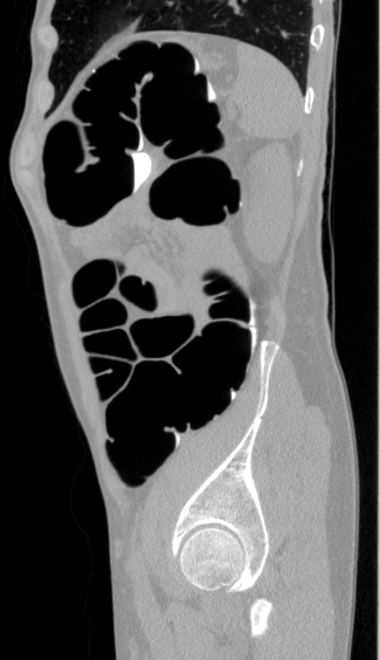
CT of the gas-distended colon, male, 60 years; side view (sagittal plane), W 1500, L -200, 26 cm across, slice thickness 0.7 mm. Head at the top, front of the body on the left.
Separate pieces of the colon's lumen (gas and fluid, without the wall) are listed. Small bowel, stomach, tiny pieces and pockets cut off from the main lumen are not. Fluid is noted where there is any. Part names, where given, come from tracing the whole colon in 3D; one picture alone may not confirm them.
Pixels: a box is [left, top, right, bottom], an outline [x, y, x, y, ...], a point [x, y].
Position: supine (lying on the back), as the fluid layers on the posterior side.
The plane lies 10 cm left of the midline. Colon lumen: 3 pieces.
| Part | Place | Width | Content |
| --- | --- | --- | --- |
| stretch from the descending colon to the transverse colon | outline [138, 42, 159, 49, 178, 44, 197, 59, 199, 70, 192, 74, 203, 75, 214, 91, 213, 100, 206, 101, 216, 106, 221, 143, 173, 158, 165, 152, 171, 138, 151, 142, 141, 124, 141, 92, 155, 75, 148, 70, 133, 83, 129, 98, 135, 117, 118, 111, 142, 137, 141, 150, 125, 146, 123, 151, 128, 157, 148, 154, 148, 176, 91, 223, 69, 224, 48, 203, 47, 137, 56, 124, 69, 122, 82, 150, 74, 172, 99, 162, 85, 130, 92, 123, 82, 121, 73, 104, 81, 91, 91, 90, 86, 83, 99, 68, 119, 61, 121, 51] | 4.7 cm | about 5% fluid, tagged bright, near 860 HU, up to 14 mm deep, fluid at [193, 59, 199, 72], [205, 80, 215, 100], [135, 136, 142, 150] and [130, 153, 150, 191] |
| stretch from the sigmoid colon to the descending colon | outline [211, 274, 224, 277, 253, 305, 253, 354, 237, 389, 229, 387, 222, 411, 195, 428, 189, 421, 183, 431, 163, 426, 179, 435, 178, 446, 131, 485, 109, 457, 107, 441, 115, 439, 107, 430, 106, 411, 136, 365, 164, 362, 181, 374, 173, 357, 208, 324, 249, 328, 249, 320, 211, 316, 212, 305, 223, 300, 217, 297, 231, 292, 207, 293, 215, 280, 207, 278] | 4.2 cm | a little fluid, tagged bright, near 380 HU, up to 6 mm deep, fluid at [248, 305, 256, 355] and [172, 433, 179, 448] |
| descending colon | [150, 157, 238, 225] | 4.3 cm | gas |